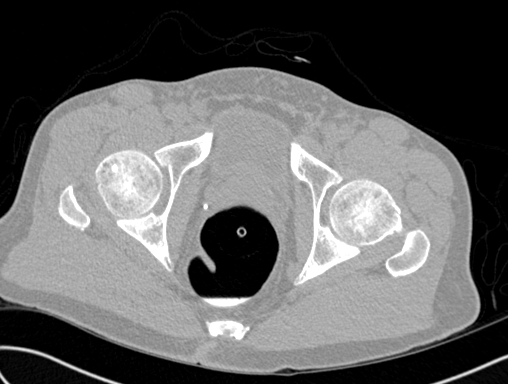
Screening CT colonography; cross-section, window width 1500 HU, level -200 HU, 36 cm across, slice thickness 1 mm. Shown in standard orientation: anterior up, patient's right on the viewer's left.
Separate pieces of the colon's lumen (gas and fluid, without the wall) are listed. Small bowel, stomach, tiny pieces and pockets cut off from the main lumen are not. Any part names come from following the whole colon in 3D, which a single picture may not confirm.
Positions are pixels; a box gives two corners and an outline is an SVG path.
Patient supine: fluid settles along the back wall.
The slice lies about 15 cm below the iliac crests. The open lumen of the colon shows in one place.
1. Rectum, near the midline: x1=188 y1=207 x2=277 y2=305; 4.7 cm wide; about 5% fluid, tagged bright, near 700 HU, up to 7 mm deep, fluid at x1=202 y1=296 x2=250 y2=305.